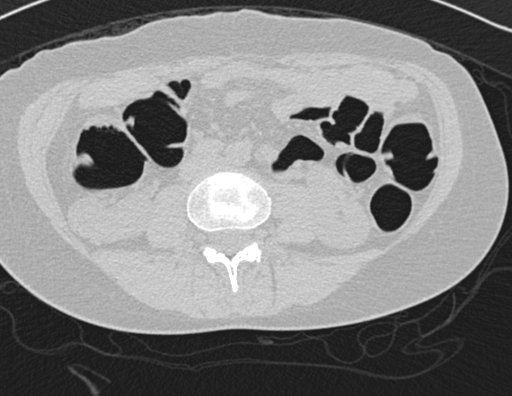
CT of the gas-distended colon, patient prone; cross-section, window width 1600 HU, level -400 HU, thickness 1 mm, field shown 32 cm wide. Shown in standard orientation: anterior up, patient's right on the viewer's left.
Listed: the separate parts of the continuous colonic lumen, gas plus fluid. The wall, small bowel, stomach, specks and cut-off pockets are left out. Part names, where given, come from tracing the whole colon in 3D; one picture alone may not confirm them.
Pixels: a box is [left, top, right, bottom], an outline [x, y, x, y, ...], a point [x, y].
Height: about 3 cm above the iliac crests. The open lumen of the colon shows in 5 places.
1. Ascending colon near the right colic (hepatic) flexure, on the patient's right: [75, 126, 145, 188]; 3.0 cm wide; gas only.
2. Transverse colon running into the right colic (hepatic) flexure, on the patient's right: outline [156, 92, 161, 92, 175, 103, 166, 102, 186, 125, 182, 141, 164, 146, 168, 149, 180, 148, 182, 151, 179, 161, 171, 166, 156, 162, 130, 132, 127, 126, 133, 128, 135, 116, 130, 114, 123, 118, 128, 106, 136, 101, 149, 99]; 2.7 cm wide; no fluid.
3. Transverse colon, on the patient's right: [169, 80, 189, 98]; 0.8 cm wide; no fluid.
4. Descending colon, on the patient's left: [371, 185, 410, 230]; 2.4 cm wide; gas only.
5. Transverse colon, on the patient's left: [382, 124, 437, 189]; 2.5 cm wide; gas-filled, no fluid.